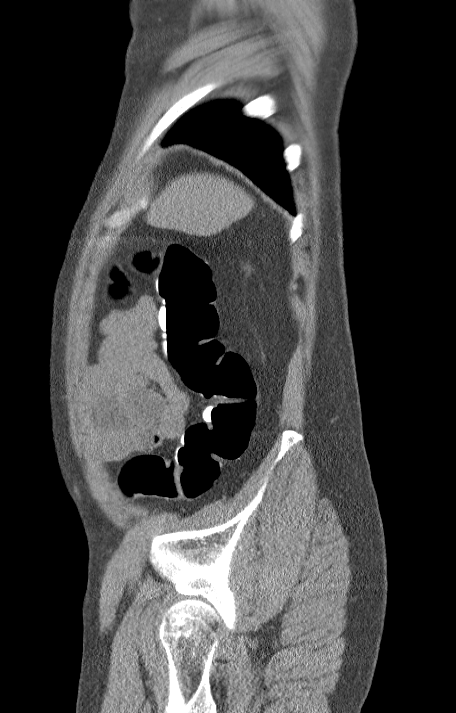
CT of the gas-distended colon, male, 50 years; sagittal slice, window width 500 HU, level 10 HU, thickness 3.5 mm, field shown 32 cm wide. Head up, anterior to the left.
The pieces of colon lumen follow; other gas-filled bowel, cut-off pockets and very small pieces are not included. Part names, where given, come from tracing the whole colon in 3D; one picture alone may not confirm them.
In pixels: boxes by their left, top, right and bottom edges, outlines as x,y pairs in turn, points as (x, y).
The fluid lies against the front wall of the bowel, so the patient is prone (lying on the front).
The plane lies 11 cm left of the midline. The open lumen of the colon shows in 4 places.
| Part | Place | Width | Content |
| --- | --- | --- | --- |
| sigmoid colon near the descending colon | (l=120, t=457, r=175, b=496) | 2.5 cm | filled with gas |
| splenic flexure | (l=139, t=255, r=149, b=268) | 0.7 cm | no fluid |
| descending colon running into the splenic flexure | outline (174,246,186,249,205,265,214,288,214,299,206,305,214,309,217,327,214,334,199,338,194,345,200,347,214,341,222,346,212,363,214,367,219,367,228,353,238,355,252,379,253,395,215,392,206,397,184,381,165,352,164,331,159,321,165,297,160,293,160,276,165,256) | 3.5 cm | a little fluid, contrast-tagged, about 820 HU, up to 7 mm deep, fluid at (l=159, t=305, r=168, b=352) |
| descending colon near the sigmoid colon | outline (252,402,255,405,253,423,245,447,232,458,208,450,208,457,217,464,218,474,203,490,188,496,182,482,186,467,180,463,178,453,186,447,185,437,189,429,204,425,207,431,214,430,214,421,209,422,203,415,208,407,217,409,220,405) | 2.6 cm | a little fluid, contrast-tagged, about 760 HU, up to 8 mm deep, fluid at (l=203, t=408, r=213, b=422) |